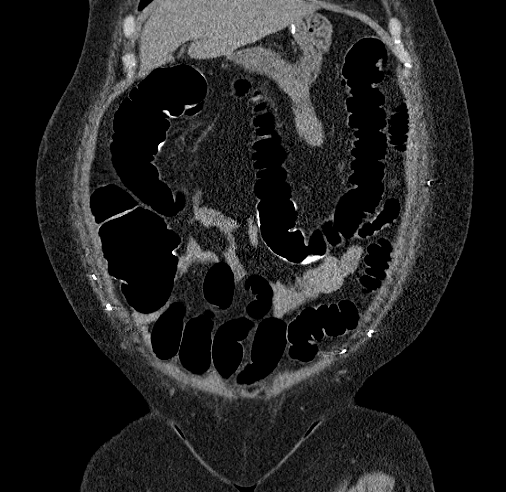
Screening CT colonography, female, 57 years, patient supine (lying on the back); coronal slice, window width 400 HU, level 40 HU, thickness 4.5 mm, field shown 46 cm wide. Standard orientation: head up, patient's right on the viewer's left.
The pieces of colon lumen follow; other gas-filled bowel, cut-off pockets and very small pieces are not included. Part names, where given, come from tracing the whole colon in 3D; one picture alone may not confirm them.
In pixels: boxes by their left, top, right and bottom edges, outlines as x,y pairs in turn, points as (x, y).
The open lumen of the colon shows in 9 places.
Ascending colon near the hepatic flexure, on the patient's right, at outline (111,186,130,197,134,204,126,207,122,211,105,217,103,220,98,221,92,206,93,195,98,190,110,188): 2.5 cm wide, gas-filled, no fluid. Cecum near the ascending colon, on the patient's right, at (l=100, t=211, r=177, b=311): 5.9 cm wide, filled with gas. Transverse colon, on the patient's right, at outline (176,66,186,66,199,74,205,89,200,99,182,103,177,115,168,108,159,110,168,125,155,152,147,154,152,158,147,162,156,171,154,180,170,192,174,205,179,203,175,212,168,214,143,200,123,181,113,145,115,119,124,101,133,102,131,93,135,89,139,92,139,86,149,75): 4.4 cm wide, gas-filled; some tagged residue lies along the wall. Transverse colon, near the midline, at outline (263,140,270,140,278,151,276,168,281,171,287,200,293,207,294,223,286,231,289,234,298,232,306,248,316,235,323,242,323,252,315,253,319,256,308,262,302,263,299,259,293,260,276,253,262,234,258,205,264,197,258,195,255,188,258,181,267,178,259,173,272,167,269,164,256,166,261,159,254,157,261,150,257,148,257,143): 3.1 cm wide, a little fluid, contrast-tagged, about 580 HU, fluid at (l=300, t=254, r=319, b=263). Sigmoid colon, on the patient's left, at outline (342,301,352,304,356,312,354,324,351,327,345,326,342,332,336,334,328,333,322,326,320,328,321,337,317,339,310,332,310,338,306,340,313,349,310,358,301,359,293,355,291,350,294,343,288,335,290,324,307,309,317,311,324,306,330,309,332,304,341,314,343,312,340,305): 2.1 cm wide, filled with gas. Transverse colon, on the patient's left, at (l=327, t=226, r=338, b=241): 0.9 cm wide, no fluid. Left colic (splenic) flexure running into the transverse colon, on the patient's left, at outline (362,40,377,41,383,49,372,64,381,76,367,86,382,100,376,107,382,113,383,123,374,129,383,143,382,155,374,160,381,169,378,179,381,192,371,210,358,208,362,214,356,215,358,220,353,230,344,235,336,225,336,217,346,197,359,187,351,178,357,171,354,164,358,158,354,151,361,139,356,133,361,129,350,124,350,117,355,114,347,100,356,95,343,69,347,55): 2.4 cm wide, filled with gas. Junction of the sigmoid and descending colon, on the patient's left, at (l=362, t=277, r=375, b=287): 0.9 cm wide, no fluid. Junction of the sigmoid and descending colon, on the patient's left, at outline (371,245,377,246,380,250,385,249,387,252,387,258,384,259,384,262,387,267,382,267,380,269,380,276,370,274,367,271,368,269,373,269,375,267,368,264,365,258,372,255,372,253,369,252,369,247): 1.3 cm wide, filled with gas.